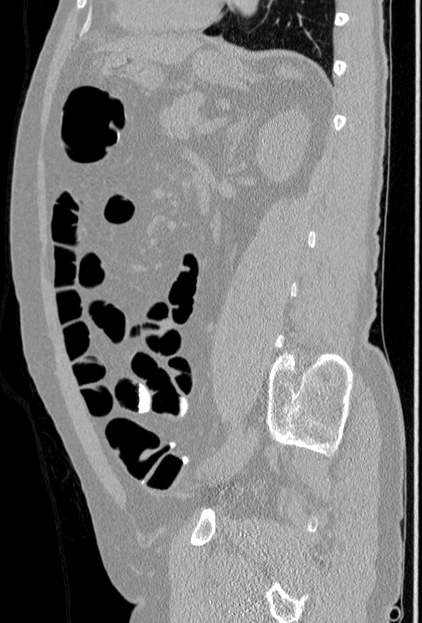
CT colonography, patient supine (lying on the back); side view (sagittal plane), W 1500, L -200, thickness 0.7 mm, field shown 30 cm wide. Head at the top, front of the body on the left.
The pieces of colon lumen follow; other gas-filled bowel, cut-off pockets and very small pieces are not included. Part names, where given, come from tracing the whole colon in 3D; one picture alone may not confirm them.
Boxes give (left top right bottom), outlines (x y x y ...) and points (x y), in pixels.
The plane lies 4 cm left of the midline. The open lumen of the colon shows in 3 places.
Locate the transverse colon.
(62 86 123 162), 3.4 cm wide, gas only.
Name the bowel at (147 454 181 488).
Sigmoid colon, 1.4 cm wide, gas-filled; some tagged residue lies along the wall.
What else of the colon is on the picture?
Sigmoid colon, outline (114 419 131 421 155 434 158 438 158 446 147 447 140 452 137 459 139 462 147 460 153 454 168 447 141 478 131 474 120 457 120 449 117 446 112 447 107 438 105 431 107 425), 2.2 cm wide, no fluid.